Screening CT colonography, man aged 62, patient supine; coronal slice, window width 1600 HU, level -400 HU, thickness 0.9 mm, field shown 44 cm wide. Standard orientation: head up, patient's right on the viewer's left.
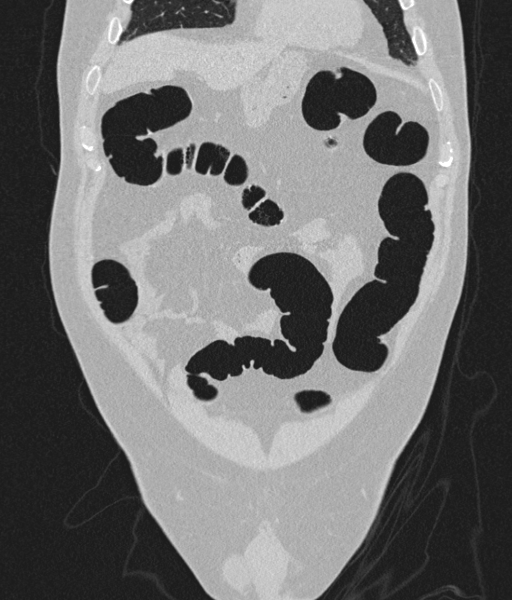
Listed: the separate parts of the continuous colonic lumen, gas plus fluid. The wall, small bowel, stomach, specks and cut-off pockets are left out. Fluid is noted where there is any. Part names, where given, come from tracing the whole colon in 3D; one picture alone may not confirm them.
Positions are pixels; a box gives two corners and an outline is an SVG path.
Colon lumen: 11 pieces.
1. Cecum near the ascending colon, on the patient's right: x1=92 y1=260 x2=137 y2=321; 3.0 cm wide.
2. Right colic (hepatic) flexure, on the patient's right: outline M165 86L184 90L190 102L188 115L161 129L153 131L147 127L146 133L134 136L138 141L149 138L155 143L152 155L156 159L161 157V171L152 183L128 182L113 168L110 162L113 155L105 153L103 116L117 102L139 93L151 95V89Z; 3.3 cm wide.
3. Transverse colon, on the patient's right: x1=167 y1=150 x2=182 y2=173; 1.2 cm wide.
4. Sigmoid colon, across the midline: outline M280 252L294 253L307 260L329 287L332 300L321 353L305 372L291 377L268 374L262 366L255 368L253 359L248 367L241 365L239 374L228 373L223 379L202 371L196 375L216 392L208 399L198 397L188 383L187 375L191 374L186 366L197 352L217 340L233 347L238 337H259L268 340L271 347L275 340H280L292 352L296 351L281 327L282 317L291 312L281 310L270 287H256L249 278L260 259Z; 4.4 cm wide.
5. Transverse colon, on the patient's right: x1=196 y1=143 x2=228 y2=174; 1.9 cm wide.
6. Transverse colon, near the midline: x1=224 y1=156 x2=246 y2=183; 1.7 cm wide.
7. Transverse colon, near the midline: outline M253 185L255 187H259L264 192L263 196L260 198L263 199L264 202L267 199L272 201L277 206L278 210L281 211L282 217L278 223L262 224L257 223L255 220L254 222L250 218L249 214L256 208H259L264 202H255L249 207L250 208L244 206V190L247 189L250 192Z; 1.8 cm wide; almost all gas.
8. Sigmoid colon, on the patient's left: x1=296 y1=391 x2=329 y2=410; 1.6 cm wide.
9. Transverse colon near the splenic flexure, on the patient's left: x1=302 y1=68 x2=375 y2=129; 3.5 cm wide.
10. Descending colon near the sigmoid colon, on the patient's left: outline M399 173H410L422 183L427 198L423 210L430 213L433 237L412 304L386 332L376 336L377 342L386 348L384 360L371 371L352 369L335 355L337 325L345 307L361 288L373 280L387 282L375 275L380 244L384 239L399 237L387 229L380 215L379 199L385 184Z; 4.1 cm wide.
11. Descending colon, on the patient's left: x1=364 y1=112 x2=427 y2=165; 2.8 cm wide.